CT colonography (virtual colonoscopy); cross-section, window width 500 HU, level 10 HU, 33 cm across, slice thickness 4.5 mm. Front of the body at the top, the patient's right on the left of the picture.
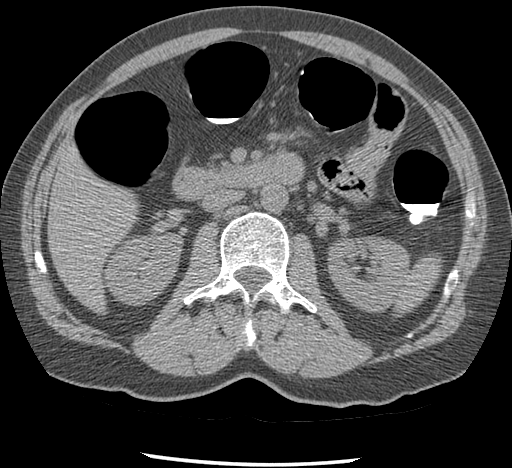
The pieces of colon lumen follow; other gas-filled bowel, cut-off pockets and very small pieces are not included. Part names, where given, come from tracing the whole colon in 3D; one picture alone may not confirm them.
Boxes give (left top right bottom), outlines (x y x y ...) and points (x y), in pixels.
The fluid lies against the back wall of the bowel, so the patient is supine (face up).
Height: about 8 cm above the top of the iliac crests. 4 separate pieces of colon lumen.
Ascending colon, on the patient's right, at (77 93 166 183): 4.2 cm wide, gas only. Transverse colon, near the midline, at (192 43 267 123): 4.2 cm wide, a little fluid, tagged bright, near 1800 HU, up to 4 mm deep, fluid at (210 117 235 123). Transverse colon, on the patient's left, at (300 59 374 128): 4.0 cm wide, filled with gas. Descending colon, on the patient's left, at (395 152 446 221): 3.1 cm wide, fluid fills about 15%, contrast-tagged, about 1530 HU, up to 13 mm deep, fluid at (404 202 438 221).